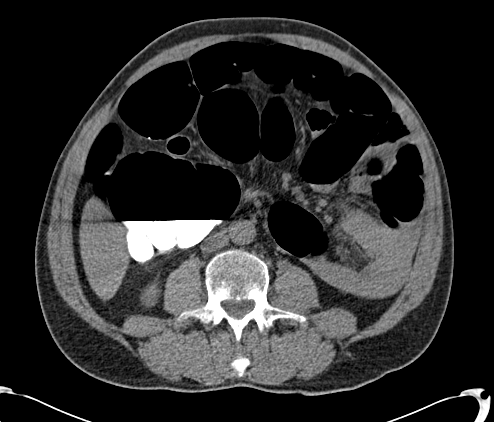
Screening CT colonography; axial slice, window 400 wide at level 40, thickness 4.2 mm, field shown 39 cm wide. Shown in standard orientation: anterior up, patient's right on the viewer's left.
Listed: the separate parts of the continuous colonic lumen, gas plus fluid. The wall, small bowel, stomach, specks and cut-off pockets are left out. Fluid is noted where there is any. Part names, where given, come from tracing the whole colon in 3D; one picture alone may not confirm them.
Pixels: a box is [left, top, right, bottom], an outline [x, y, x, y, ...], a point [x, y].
Position: supine (face up), as the fluid layers on the posterior side.
Height: about 3 cm above the top of the iliac crests. 6 separate pieces of colon lumen.
1. Colon, on the patient's right: outline [108, 127, 111, 127, 116, 131, 118, 143, 114, 149, 110, 161, 100, 172, 93, 174, 88, 168, 89, 160, 96, 142]; 1.6 cm wide.
2. Colon, on the patient's right: [109, 153, 238, 261]; 6.7 cm wide; fluid fills about 25%, tagged (870 HU), up to 34 mm deep, fluid at [122, 218, 222, 261].
3. Colon, on the patient's right: [120, 62, 198, 137]; 4.8 cm wide.
4. Colon, near the midline: [199, 91, 258, 160]; 4.6 cm wide.
5. Colon, on the patient's left: [270, 204, 321, 255]; 3.2 cm wide.
6. Colon, on the patient's left: [378, 147, 421, 219]; 3.0 cm wide.